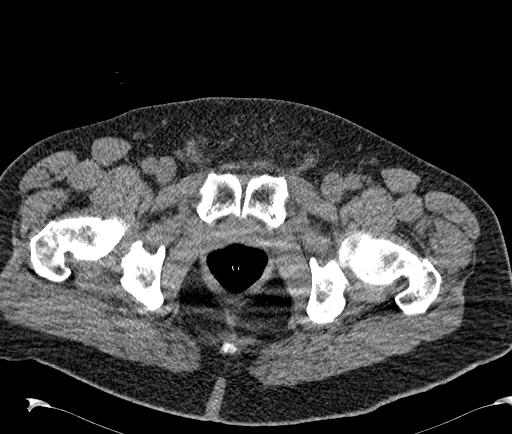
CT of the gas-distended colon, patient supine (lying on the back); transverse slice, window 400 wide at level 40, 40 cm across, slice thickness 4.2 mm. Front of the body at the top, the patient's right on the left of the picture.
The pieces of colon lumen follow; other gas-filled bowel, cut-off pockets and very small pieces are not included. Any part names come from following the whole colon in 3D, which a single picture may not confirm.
In pixels: boxes by their left, top, right and bottom edges, outlines as x,y pairs in turn, points as (x, y).
The slice lies about 18 cm below the iliac crests. The open lumen of the colon shows in one place.
Rectum at (l=208, t=247, r=265, b=288): 3.1 cm wide, filled with gas.